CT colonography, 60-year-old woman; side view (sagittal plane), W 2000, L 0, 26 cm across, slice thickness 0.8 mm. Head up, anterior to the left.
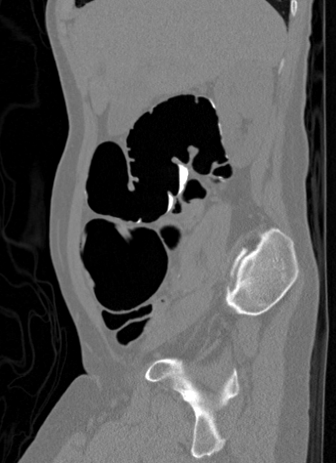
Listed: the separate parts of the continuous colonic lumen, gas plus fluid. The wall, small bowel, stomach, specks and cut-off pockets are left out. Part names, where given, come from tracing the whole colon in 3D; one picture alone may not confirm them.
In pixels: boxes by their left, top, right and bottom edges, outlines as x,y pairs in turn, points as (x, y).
The fluid lies against the back wall of the bowel, so the patient is supine.
The plane lies 6 cm right of the midline. 4 separate pieces of colon lumen.
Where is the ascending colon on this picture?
(l=161, t=226, r=179, b=248), 1.2 cm wide, no fluid; (l=213, t=164, r=231, b=177), 0.8 cm wide, gas-filled, no fluid.
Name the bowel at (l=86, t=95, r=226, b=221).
Transverse colon running into the right colic (hepatic) flexure, 3.9 cm wide, a little fluid, tagged (1230 HU), up to 9 mm deep, fluid at (l=176, t=164, r=187, b=191).
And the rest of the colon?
Upper cecum or lowest ascending colon, (l=81, t=219, r=167, b=309), 5.0 cm wide, gas only.